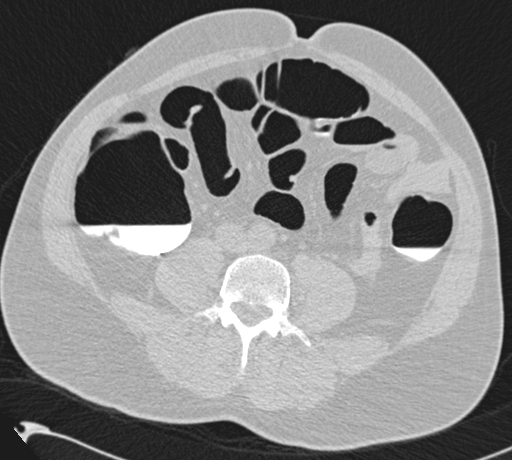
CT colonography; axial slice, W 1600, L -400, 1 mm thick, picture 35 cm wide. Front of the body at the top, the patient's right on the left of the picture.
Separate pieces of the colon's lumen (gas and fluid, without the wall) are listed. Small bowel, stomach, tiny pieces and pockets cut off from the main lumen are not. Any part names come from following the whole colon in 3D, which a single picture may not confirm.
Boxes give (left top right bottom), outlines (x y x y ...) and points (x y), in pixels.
The fluid lies against the posterior wall of the bowel, so the patient is supine (lying on the back).
The slice lies about 1 cm above the top of the iliac crests. Colon lumen: 5 pieces.
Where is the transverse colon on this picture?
On the patient's left, (265 59 368 117), 3.6 cm wide, gas-filled, no fluid.
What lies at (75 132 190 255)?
Cecum, 6.6 cm wide, 25% of it is fluid, tagged bright, near 640 HU, up to 24 mm deep, fluid at (80 221 190 255).
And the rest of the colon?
Cecum, on the patient's right, (91 131 105 151), 0.4 cm wide, filled with gas.
Cecum, on the patient's right, (123 113 144 121), 0.6 cm wide, gas only.
Descending colon, on the patient's left, (392 196 451 260), 3.6 cm wide, about 15% fluid, tagged bright, near 590 HU, up to 10 mm deep, fluid at (395 246 439 260).